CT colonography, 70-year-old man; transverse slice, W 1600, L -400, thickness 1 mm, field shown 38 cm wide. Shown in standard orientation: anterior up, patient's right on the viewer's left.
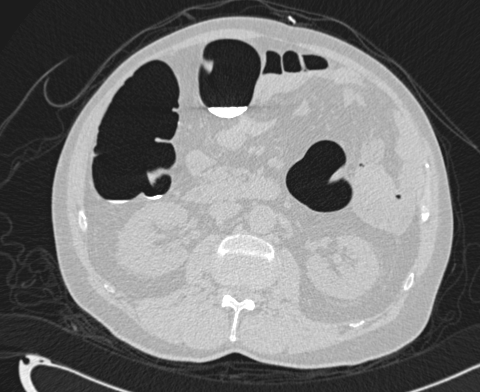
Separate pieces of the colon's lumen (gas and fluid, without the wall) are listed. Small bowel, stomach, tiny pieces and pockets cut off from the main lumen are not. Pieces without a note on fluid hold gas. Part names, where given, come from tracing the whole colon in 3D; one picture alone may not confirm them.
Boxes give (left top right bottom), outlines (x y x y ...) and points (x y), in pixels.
The fluid lies against the posterior wall of the bowel, so the patient is supine (lying on the back).
Level: about 6 cm above the iliac crests. Colon lumen: 3 pieces.
| Part | Side | Place | Width | Content |
| --- | --- | --- | --- | --- |
| loop of colon | on the patient's right | (92 61 178 203) | 4.7 cm | under 5% fluid, tagged bright, near 420 HU, up to 4 mm deep, fluid at (107 199 128 203) |
| loop of colon | near the midline | (199 40 259 117) | 3.9 cm | about 10% fluid, tagged bright, near 2750 HU, up to 9 mm deep, fluid at (209 106 246 117) |
| loop of colon | on the patient's left | (286 141 351 211) | 3.2 cm | gas |